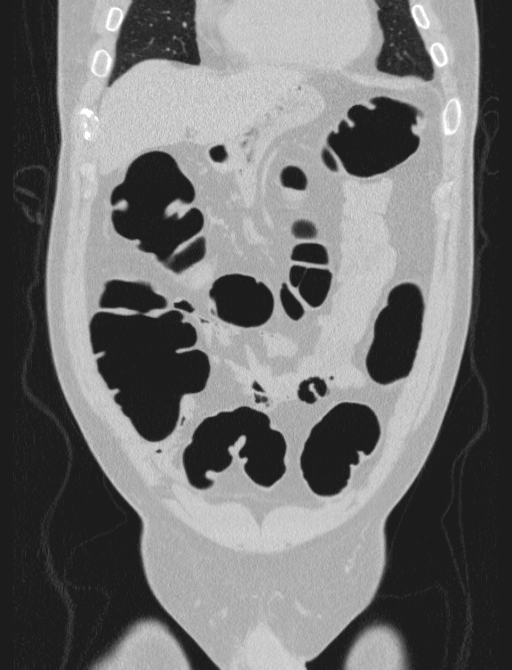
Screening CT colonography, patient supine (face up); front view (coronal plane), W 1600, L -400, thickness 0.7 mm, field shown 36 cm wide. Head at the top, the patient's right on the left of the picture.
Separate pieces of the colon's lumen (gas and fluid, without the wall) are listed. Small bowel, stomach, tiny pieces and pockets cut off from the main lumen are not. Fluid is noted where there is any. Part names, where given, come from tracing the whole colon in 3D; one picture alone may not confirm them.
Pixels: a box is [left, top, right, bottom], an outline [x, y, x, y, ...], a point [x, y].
The open lumen of the colon shows in 14 places.
Cecum, on the patient's right, at outline [112, 280, 148, 286, 161, 296, 164, 306, 151, 308, 142, 315, 158, 318, 178, 311, 181, 323, 194, 328, 195, 341, 174, 351, 198, 350, 207, 358, 209, 368, 203, 388, 181, 395, 173, 429, 159, 440, 149, 440, 140, 434, 115, 400, 120, 390, 109, 388, 99, 372, 98, 359, 106, 353, 94, 352, 90, 325, 95, 314, 134, 316, 141, 312, 101, 306, 106, 286]: 5.0 cm wide. Transverse colon running into the right colic (hepatic) flexure, on the patient's right, at outline [152, 152, 169, 155, 194, 194, 189, 202, 177, 197, 168, 203, 164, 217, 175, 215, 179, 220, 192, 209, 202, 216, 200, 229, 179, 243, 166, 261, 141, 249, 139, 238, 118, 233, 112, 219, 114, 211, 128, 208, 125, 198, 112, 203, 113, 191, 125, 180, 131, 164]: 3.8 cm wide. Transverse colon near the right colic (hepatic) flexure, on the patient's right, at outline [199, 239, 202, 239, 203, 242, 202, 257, 190, 263, 188, 266, 177, 271, 169, 266, 169, 263, 170, 264, 173, 261, 174, 256, 187, 250, 188, 247]: 1.2 cm wide. Sigmoid colon, near the midline, at outline [241, 407, 261, 412, 267, 417, 270, 429, 281, 434, 285, 444, 284, 471, 269, 486, 252, 479, 245, 470, 248, 458, 239, 454, 247, 436, 240, 434, 227, 447, 229, 464, 220, 471, 208, 468, 204, 476, 211, 482, 206, 487, 195, 486, 184, 463, 184, 452, 195, 431, 206, 418]: 2.8 cm wide. Transverse colon, near the midline, at [210, 275, 272, 326]: 3.3 cm wide. Transverse colon, near the midline, at outline [283, 284, 300, 304, 302, 309, 301, 315, 296, 319, 288, 315, 283, 306, 281, 299, 281, 289, 283, 287]: 1.1 cm wide. Transverse colon, near the midline, at [282, 166, 305, 188]: 1.4 cm wide. Transverse colon, on the patient's left, at [290, 265, 330, 306]: 2.1 cm wide. Transverse colon, on the patient's left, at [292, 244, 326, 263]: 1.3 cm wide. Transverse colon, on the patient's left, at [295, 222, 312, 235]: 0.9 cm wide. Sigmoid colon, on the patient's left, at outline [346, 402, 365, 406, 373, 412, 378, 437, 368, 454, 356, 450, 357, 463, 348, 465, 344, 486, 334, 494, 318, 494, 304, 476, 301, 456, 313, 428, 330, 410]: 3.4 cm wide. Transverse colon, on the patient's left, at [323, 150, 335, 169]: 0.6 cm wide. Transverse colon near the splenic flexure, on the patient's left, at [328, 97, 418, 176]: 4.1 cm wide. Descending colon near the sigmoid colon, on the patient's left, at [367, 284, 422, 383]: 3.2 cm wide.